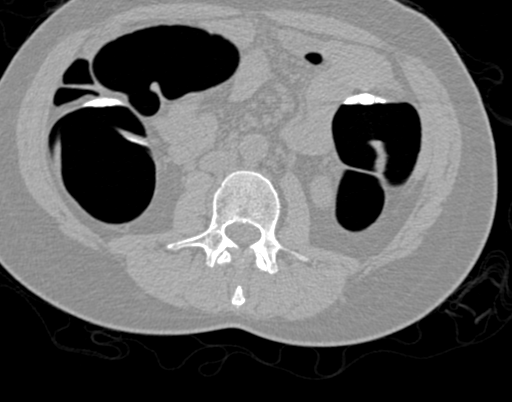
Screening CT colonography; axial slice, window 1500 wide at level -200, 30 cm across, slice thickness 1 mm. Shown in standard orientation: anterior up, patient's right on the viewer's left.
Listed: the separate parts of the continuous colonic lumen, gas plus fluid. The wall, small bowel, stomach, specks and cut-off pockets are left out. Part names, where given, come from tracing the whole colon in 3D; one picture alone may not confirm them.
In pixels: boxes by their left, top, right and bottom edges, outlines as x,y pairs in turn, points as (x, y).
Position: prone, as the fluid layers on the front side.
Height: about 6 cm above the top of the iliac crests. The open lumen of the colon shows in 4 places.
Ascending colon, on the patient's right, at (l=49, t=99, r=154, b=222): 4.8 cm wide, a little fluid, tagged bright, near 970 HU, up to 5 mm deep, fluid at (l=84, t=99, r=121, b=107). Transverse colon, on the patient's right, at outline (158,26,186,26,220,36,236,49,238,61,226,79,175,98,167,98,153,80,148,89,159,104,154,113,146,115,132,105,127,93,100,82,93,63,108,43): 3.9 cm wide, filled with gas. Descending colon, on the patient's left, at (l=333, t=94, r=420, b=184): 2.7 cm wide, 5% of it is fluid, tagged bright, near 1250 HU, up to 7 mm deep, fluid at (l=342, t=94, r=390, b=105). Descending colon, on the patient's left, at (l=336, t=170, r=383, b=230): 2.7 cm wide, gas only.